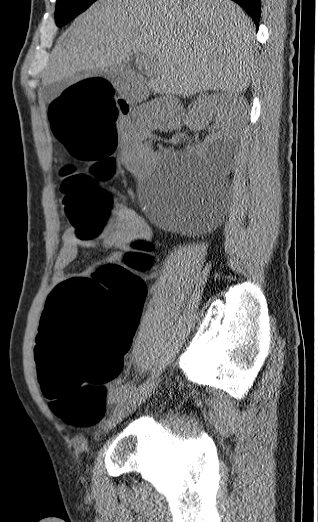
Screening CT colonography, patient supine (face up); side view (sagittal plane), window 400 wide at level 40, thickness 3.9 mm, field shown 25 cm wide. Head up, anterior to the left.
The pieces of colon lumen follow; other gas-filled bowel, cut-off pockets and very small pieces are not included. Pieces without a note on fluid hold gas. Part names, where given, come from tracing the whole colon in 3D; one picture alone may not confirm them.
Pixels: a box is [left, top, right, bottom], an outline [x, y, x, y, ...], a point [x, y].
The plane lies 6 cm right of the midline. Colon lumen: 5 pieces.
Stretch from the ascending colon to the cecum at [35, 265, 144, 423]: 7.0 cm wide. Right colic (hepatic) flexure running into the ascending colon at [49, 79, 116, 159]: 3.6 cm wide. Transverse colon at [62, 176, 106, 237]: 2.9 cm wide. Ascending colon at [95, 161, 111, 174]: 1.0 cm wide. Ascending colon at [128, 255, 148, 267]: 0.9 cm wide.